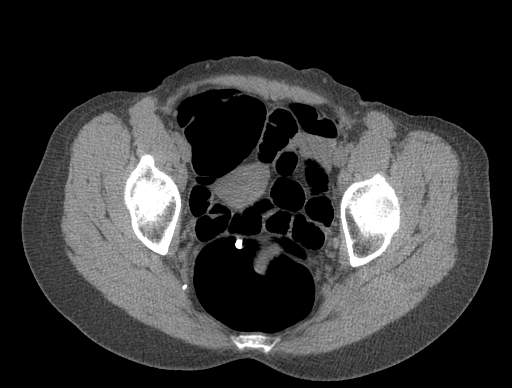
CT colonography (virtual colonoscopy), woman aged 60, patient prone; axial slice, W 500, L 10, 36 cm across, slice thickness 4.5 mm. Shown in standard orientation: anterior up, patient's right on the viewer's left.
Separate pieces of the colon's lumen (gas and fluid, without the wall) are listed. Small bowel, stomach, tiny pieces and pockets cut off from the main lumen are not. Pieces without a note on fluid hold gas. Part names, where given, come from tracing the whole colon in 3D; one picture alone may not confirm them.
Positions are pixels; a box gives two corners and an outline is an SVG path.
Height: about 11 cm below the top of the iliac crests. The open lumen of the colon shows in 2 places.
1. Colon, near the midline: x1=179 y1=91 x2=264 y2=174; 4.3 cm wide.
2. Colon, across the midline: x1=195 y1=240 x2=313 y2=330; 4.2 cm wide; gas-filled; some tagged residue lies along the wall.